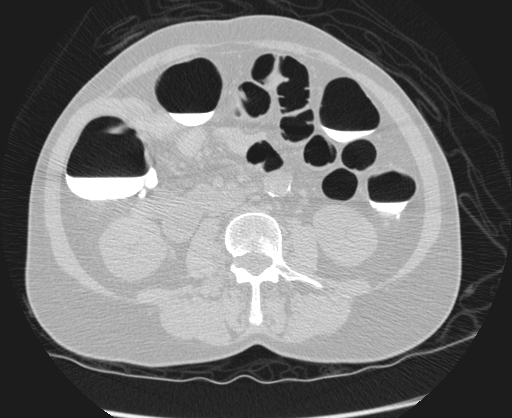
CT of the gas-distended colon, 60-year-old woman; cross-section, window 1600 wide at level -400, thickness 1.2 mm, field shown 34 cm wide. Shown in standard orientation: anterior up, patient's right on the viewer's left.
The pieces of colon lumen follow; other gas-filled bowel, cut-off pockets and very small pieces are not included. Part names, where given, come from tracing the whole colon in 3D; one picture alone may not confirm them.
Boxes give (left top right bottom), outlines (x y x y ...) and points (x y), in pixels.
The fluid lies against the posterior wall of the bowel, so the patient is supine (face up).
The slice lies about 4 cm above the iliac crests. 4 separate pieces of colon lumen.
1. Ascending colon, on the patient's right: (67 117 151 199); 4.3 cm wide; 35% of it is fluid, tagged bright, near 1180 HU, up to 19 mm deep, fluid at (67 171 151 199).
2. Transverse colon, on the patient's right: (156 58 221 125); 3.8 cm wide; about 15% fluid, contrast-tagged, about 1310 HU, up to 11 mm deep, fluid at (169 110 212 125).
3. Transverse colon, on the patient's left: (320 78 378 141); 3.3 cm wide; fluid fills about 15%, tagged bright, near 1240 HU, fluid at (323 125 372 141).
4. Descending colon, on the patient's left: (368 172 414 217); 2.6 cm wide; about 30% fluid, tagged bright, near 1120 HU, up to 13 mm deep, fluid at (370 199 407 217).